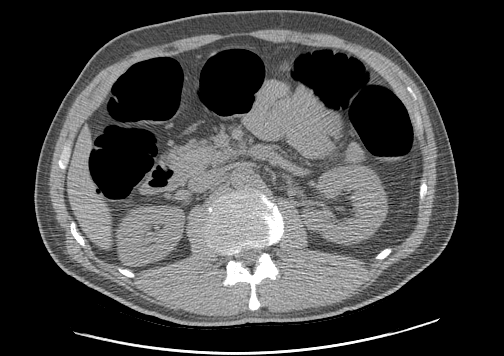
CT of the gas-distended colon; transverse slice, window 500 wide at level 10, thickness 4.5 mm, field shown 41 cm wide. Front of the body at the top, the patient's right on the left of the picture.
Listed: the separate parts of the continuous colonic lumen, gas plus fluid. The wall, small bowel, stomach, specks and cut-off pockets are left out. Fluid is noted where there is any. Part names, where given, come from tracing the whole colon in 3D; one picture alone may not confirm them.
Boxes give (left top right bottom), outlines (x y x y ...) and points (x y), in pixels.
Patient supine: fluid settles along the back wall.
Level: about 10 cm above the top of the iliac crests. The open lumen of the colon shows in 5 places.
1. Colonic loop, on the patient's right: (90 127 156 197); 3.8 cm wide.
2. Colonic loop, on the patient's right: (109 58 181 119); 4.6 cm wide.
3. Colonic loop, near the midline: (200 50 263 114); 3.9 cm wide.
4. Colonic loop, on the patient's left: outline (324 51 330 52 332 58 337 55 345 56 347 63 353 59 363 68 359 82 341 94 343 102 341 100 336 104 329 103 296 71 303 58 308 56 309 62 312 63 313 54); 3.2 cm wide.
5. Colonic loop, on the patient's left: (351 87 411 162); 4.2 cm wide; 5% of it is fluid, not tagged, about 10 HU, up to 7 mm deep, fluid at (378 154 400 162).